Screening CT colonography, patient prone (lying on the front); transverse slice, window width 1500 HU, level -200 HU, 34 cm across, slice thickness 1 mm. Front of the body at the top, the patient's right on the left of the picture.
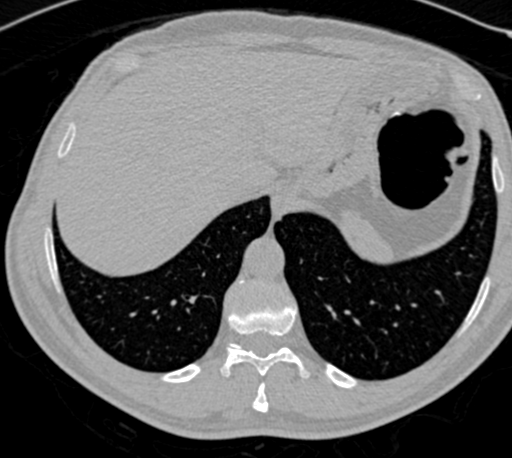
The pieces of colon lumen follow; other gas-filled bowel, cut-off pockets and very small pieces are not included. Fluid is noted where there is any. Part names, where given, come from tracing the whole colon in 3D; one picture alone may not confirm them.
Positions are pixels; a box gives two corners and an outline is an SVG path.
Height: about 18 cm above the top of the iliac crests. Colon lumen: one piece.
1. Splenic flexure, on the patient's left: x1=378 y1=110 x2=462 y2=208; 4.3 cm wide.